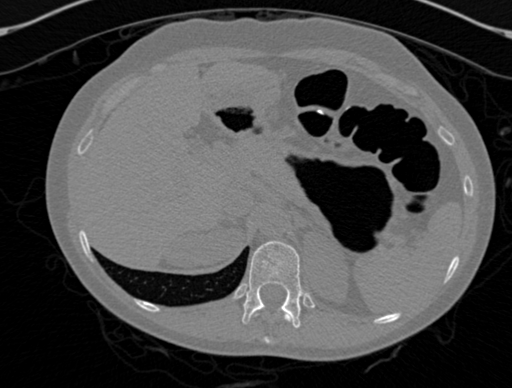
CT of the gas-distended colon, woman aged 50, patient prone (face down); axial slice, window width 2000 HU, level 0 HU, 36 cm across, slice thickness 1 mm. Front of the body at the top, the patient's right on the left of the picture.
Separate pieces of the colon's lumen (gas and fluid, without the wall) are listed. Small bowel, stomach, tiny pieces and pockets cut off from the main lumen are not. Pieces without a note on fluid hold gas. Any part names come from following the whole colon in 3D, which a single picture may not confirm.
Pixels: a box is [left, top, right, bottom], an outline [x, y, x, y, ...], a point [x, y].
The slice lies about 14 cm above the top of the iliac crests. 4 separate pieces of colon lumen.
Splenic flexure running into the transverse colon, on the patient's left, at [295, 70, 346, 109]: 2.3 cm wide. Splenic flexure, on the patient's left, at [299, 112, 331, 135]: 1.5 cm wide. Descending colon running into the splenic flexure, on the patient's left, at outline [379, 105, 402, 109, 407, 114, 406, 123, 411, 118, 423, 123, 425, 134, 421, 140, 434, 148, 438, 160, 438, 177, 432, 188, 407, 189, 392, 171, 403, 158, 384, 162, 379, 158, 380, 147, 374, 152, 360, 148, 353, 140, 357, 124, 348, 135, 341, 133, 339, 120, 347, 110, 358, 107, 369, 112]: 2.9 cm wide. Descending colon, on the patient's left, at [408, 203, 421, 211]: 0.6 cm wide.